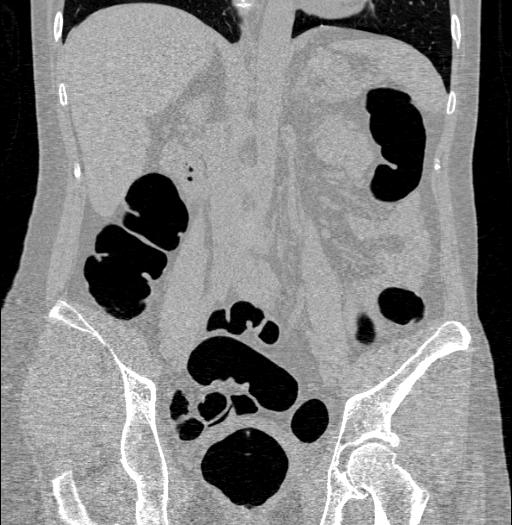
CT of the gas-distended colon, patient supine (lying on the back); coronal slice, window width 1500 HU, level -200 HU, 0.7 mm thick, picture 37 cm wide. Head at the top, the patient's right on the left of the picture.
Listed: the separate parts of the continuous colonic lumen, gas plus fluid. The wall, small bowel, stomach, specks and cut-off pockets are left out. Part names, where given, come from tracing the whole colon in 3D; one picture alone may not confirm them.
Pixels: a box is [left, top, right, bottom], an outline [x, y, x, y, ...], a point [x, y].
Colon lumen: 7 pieces.
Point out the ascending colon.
On the patient's right, outline [109, 225, 122, 228, 145, 245, 164, 253, 166, 258, 158, 277, 153, 278, 147, 271, 140, 273, 149, 293, 138, 302, 144, 304, 140, 312, 128, 319, 113, 315, 107, 311, 108, 307, 97, 302, 84, 273, 89, 257, 100, 262, 110, 254, 95, 249, 98, 234], 3.7 cm wide, gas only; right colic (hepatic) flexure running into the ascending colon, on the patient's right, [124, 173, 187, 250], 3.3 cm wide, gas only.
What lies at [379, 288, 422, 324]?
Junction of the sigmoid and descending colon, 2.3 cm wide, gas-filled, no fluid.
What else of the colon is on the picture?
Sigmoid colon, across the midline, outline [217, 336, 239, 341, 294, 379, 296, 396, 288, 408, 275, 410, 261, 405, 250, 393, 248, 381, 238, 383, 228, 376, 204, 384, 191, 375, 187, 367, 191, 353, 203, 341], 2.9 cm wide, filled with gas.
Rectum, near the midline, [201, 428, 287, 505], 4.8 cm wide, filled with gas.
Sigmoid colon, on the patient's left, [291, 399, 328, 442], 2.4 cm wide, gas-filled, no fluid.
Descending colon near the left colic (splenic) flexure, on the patient's left, [366, 88, 425, 201], 3.7 cm wide, filled with gas.